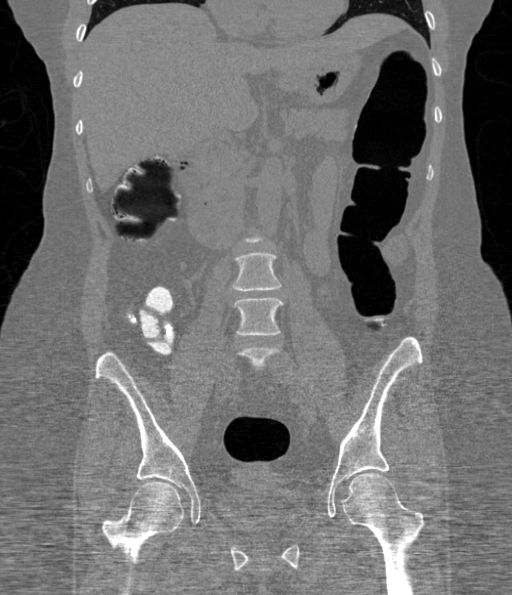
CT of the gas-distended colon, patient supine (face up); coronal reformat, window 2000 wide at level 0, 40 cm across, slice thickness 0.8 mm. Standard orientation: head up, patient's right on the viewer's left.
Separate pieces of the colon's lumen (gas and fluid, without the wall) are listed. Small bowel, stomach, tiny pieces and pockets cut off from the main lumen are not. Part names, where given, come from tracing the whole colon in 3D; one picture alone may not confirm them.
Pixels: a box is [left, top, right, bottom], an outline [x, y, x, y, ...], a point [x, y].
3 separate pieces of colon lumen.
| Part | Side | Place | Width | Content |
| --- | --- | --- | --- | --- |
| hepatic flexure running into the ascending colon | on the patient's right | [114, 159, 179, 239] | 4.1 cm | gas, with bright residue at its wall |
| upper rectum or lowest sigmoid colon | near the midline | [224, 417, 288, 461] | 3.4 cm | gas-filled, no fluid |
| descending colon running into the splenic flexure | on the patient's left | outline [401, 51, 418, 62, 425, 75, 425, 131, 419, 151, 409, 159, 409, 164, 396, 167, 409, 173, 404, 178, 407, 194, 402, 213, 380, 241, 371, 241, 393, 281, 393, 303, 389, 312, 365, 315, 356, 307, 353, 283, 342, 267, 338, 237, 353, 236, 341, 229, 341, 223, 345, 209, 357, 205, 351, 196, 358, 169, 381, 168, 378, 164, 356, 161, 353, 140, 384, 61] | 5.2 cm | filled with gas |